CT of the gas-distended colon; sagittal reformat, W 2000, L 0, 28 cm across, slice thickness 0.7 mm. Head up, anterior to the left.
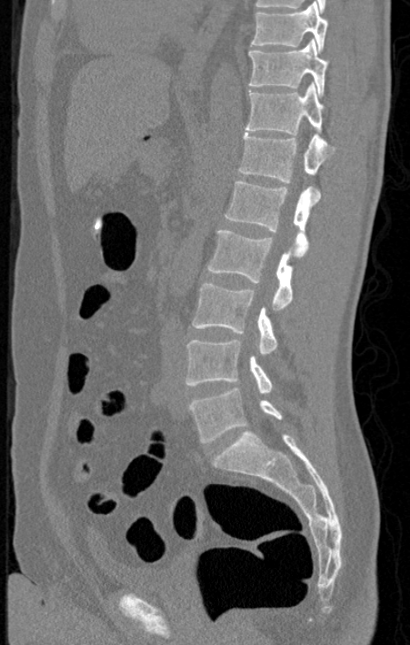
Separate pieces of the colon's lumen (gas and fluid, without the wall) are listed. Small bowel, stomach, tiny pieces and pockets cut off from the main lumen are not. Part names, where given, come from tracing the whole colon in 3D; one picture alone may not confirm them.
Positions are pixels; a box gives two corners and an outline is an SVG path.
Position: prone, as the fluid layers on the front side.
The plane lies in the midline. Colon lumen: 5 pieces.
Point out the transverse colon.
x1=94 y1=213 x2=135 y2=269, 2.5 cm wide, about 10% fluid, tagged bright, near 340 HU, up to 7 mm deep, fluid at x1=94 y1=220 x2=103 y2=242.
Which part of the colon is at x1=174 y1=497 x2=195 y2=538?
Sigmoid colon, 1.5 cm wide, no fluid.
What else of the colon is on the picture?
Sigmoid colon, outline M142 517L150 522L152 529L163 543V551L160 557L152 561L144 560L138 553L137 547L130 543L127 538L128 530L133 523Z, 1.8 cm wide, no fluid.
Rectum, x1=192 y1=533 x2=312 y2=620, 4.1 cm wide, fluid fills about 5%, untagged (10 HU), up to 11 mm deep, fluid at x1=192 y1=584 x2=207 y2=612.
Upper rectum or lowest sigmoid colon, outline M213 484L247 487L284 504L296 516L301 529L272 530L252 539L228 534L208 508L204 490Z, 3.5 cm wide, gas-filled, no fluid.